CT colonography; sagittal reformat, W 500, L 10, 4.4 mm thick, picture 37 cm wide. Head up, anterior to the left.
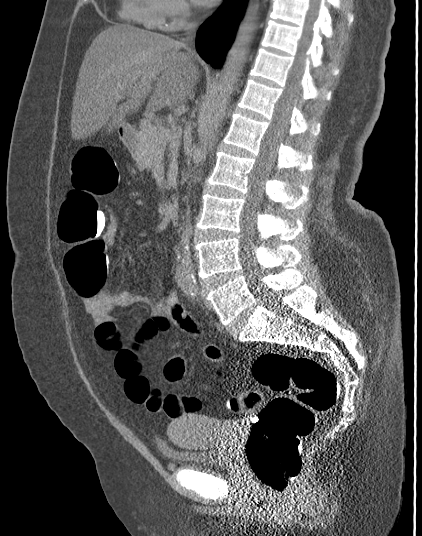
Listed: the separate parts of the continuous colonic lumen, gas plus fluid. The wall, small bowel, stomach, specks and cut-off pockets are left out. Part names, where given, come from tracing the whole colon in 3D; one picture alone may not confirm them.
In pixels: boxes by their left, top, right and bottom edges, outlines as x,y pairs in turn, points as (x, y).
The fluid lies against the posterior wall of the bowel, so the patient is supine (lying on the back).
The plane lies in the midline. Colon lumen: 6 pieces.
Transverse colon at (l=58, t=191, r=104, b=241): 3.4 cm wide, about 10% fluid, contrast-tagged, about 1300 HU, up to 9 mm deep, fluid at (l=95, t=210, r=104, b=234). Transverse colon at (l=64, t=241, r=105, b=296): 3.4 cm wide, gas-filled, no fluid. Transverse colon at (l=72, t=148, r=117, b=192): 3.2 cm wide, gas only. Rectum at outline (254,424,258,425,258,433,261,442,265,444,266,450,271,455,273,459,272,461,280,472,279,475,285,482,281,489,267,484,265,479,263,481,262,478,260,478,257,473,256,474,254,467,248,458,247,447,249,445,247,445,247,443,250,439): 1.8 cm wide, gas-filled; some tagged residue lies along the wall. Sigmoid colon near the rectum at outline (266,355,282,356,294,361,306,359,327,371,335,382,334,401,328,407,318,409,298,398,299,395,307,395,319,388,299,387,292,372,289,373,287,386,284,388,274,389,270,382,259,381,253,372,253,366,261,356): 2.4 cm wide, gas, with bright residue at its wall. Rectum at outline (275,399,288,399,310,412,313,418,311,423,313,424,308,432,291,435,298,441,295,449,300,460,298,472,294,475,291,475,281,463,264,430,260,420,262,418,259,418,259,414): 3.3 cm wide, gas, with bright residue at its wall.